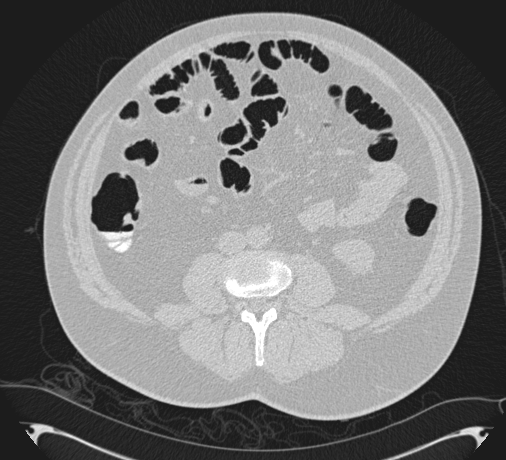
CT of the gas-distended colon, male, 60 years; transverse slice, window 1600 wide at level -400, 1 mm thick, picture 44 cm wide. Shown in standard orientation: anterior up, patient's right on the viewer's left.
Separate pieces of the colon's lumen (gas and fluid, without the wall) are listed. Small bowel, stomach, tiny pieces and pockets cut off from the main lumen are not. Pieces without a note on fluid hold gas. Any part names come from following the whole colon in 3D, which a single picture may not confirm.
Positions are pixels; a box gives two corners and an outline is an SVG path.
Position: supine (face up), as the fluid layers on the back side.
Level: about 2 cm above the iliac crests. The open lumen of the colon shows in 2 places.
Ascending colon near the right colic (hepatic) flexure, on the patient's right, at x1=92 y1=173 x2=137 y2=252: 3.2 cm wide, about 20% fluid, tagged (310 HU), up to 20 mm deep, fluid at x1=99 y1=230 x2=131 y2=252. Descending colon, on the patient's left, at x1=406 y1=199 x2=436 y2=235: 2.1 cm wide.
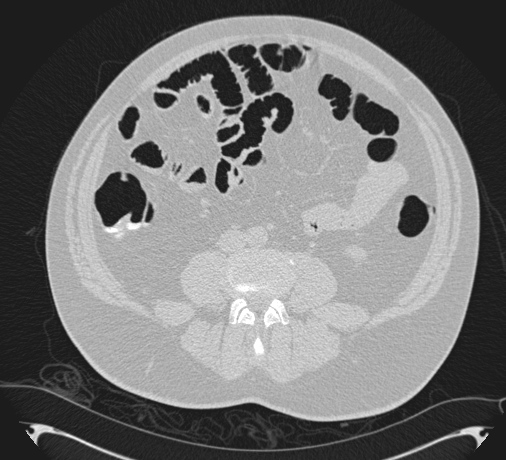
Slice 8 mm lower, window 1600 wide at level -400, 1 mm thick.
Colon lumen: 2 pieces.
Ascending colon near the right colic (hepatic) flexure, on the patient's right, at x1=95 y1=172 x2=152 y2=232: 3.1 cm wide, fluid fills about 15%, near 170 HU, up to 13 mm deep, fluid at x1=105 y1=218 x2=125 y2=232 and x1=129 y1=221 x2=147 y2=230. Descending colon, on the patient's left, at x1=398 y1=196 x2=428 y2=236: 2.3 cm wide.
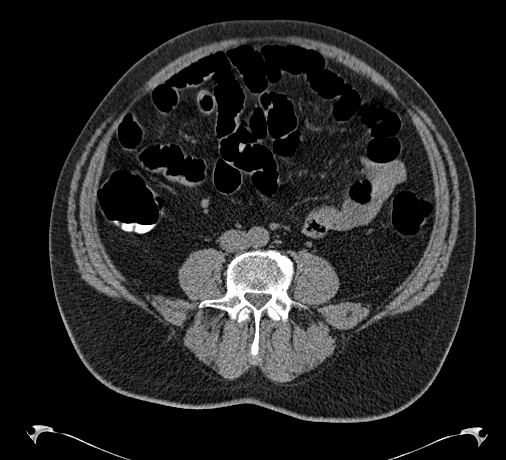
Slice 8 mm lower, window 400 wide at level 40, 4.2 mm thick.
Colon lumen: 2 pieces.
Ascending colon, on the patient's right, at x1=99 y1=172 x2=157 y2=232: 3.9 cm wide, fluid fills about 15%, contrast-tagged, about 390 HU, up to 12 mm deep, fluid at x1=110 y1=219 x2=154 y2=232. Descending colon, on the patient's left, at x1=393 y1=193 x2=421 y2=231: 2.2 cm wide.